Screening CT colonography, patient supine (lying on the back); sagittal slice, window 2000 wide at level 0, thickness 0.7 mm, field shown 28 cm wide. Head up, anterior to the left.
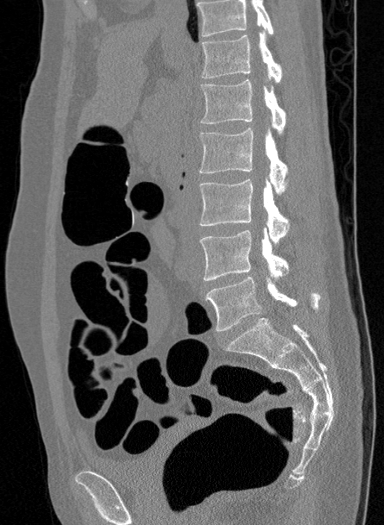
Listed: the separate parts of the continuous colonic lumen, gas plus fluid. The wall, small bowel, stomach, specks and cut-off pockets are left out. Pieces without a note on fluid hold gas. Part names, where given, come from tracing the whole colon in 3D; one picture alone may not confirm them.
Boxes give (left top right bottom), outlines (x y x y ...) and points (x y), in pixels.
The plane lies in the midline. 6 separate pieces of colon lumen.
1. Transverse colon: (62 127 131 245); 4.5 cm wide; gas-filled; some tagged residue lies along the wall.
2. Cecum: (85 329 110 354); 1.5 cm wide.
3. Rectum near the sigmoid colon: outline (228 414 247 417 268 434 277 436 287 452 285 465 267 484 212 491 200 502 173 509 163 485 164 466 170 454 189 435); 5.3 cm wide.
4. Sigmoid colon: (167 339 207 386); 2.6 cm wide.
5. Sigmoid colon: outline (220 366 238 367 255 372 267 378 272 384 280 383 284 390 289 392 270 393 265 388 247 402 221 395 217 384 211 382 213 372); 2.3 cm wide; gas, with bright residue at its wall.
6. Upper rectum or lowest sigmoid colon: outline (287 408 298 410 299 412 297 414 299 416 304 416 306 420 296 423 297 440 289 440 282 436 266 419 266 414 268 411 269 412 272 409); 1.8 cm wide; about 20% fluid, contrast-tagged, about 460 HU, up to 11 mm deep, fluid at (292 410 306 424).